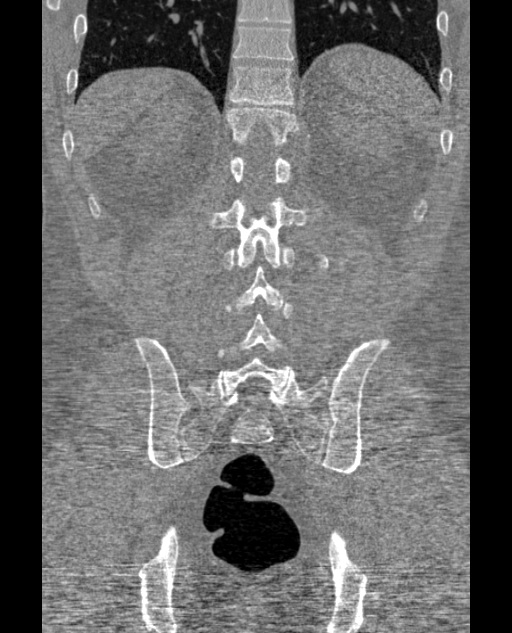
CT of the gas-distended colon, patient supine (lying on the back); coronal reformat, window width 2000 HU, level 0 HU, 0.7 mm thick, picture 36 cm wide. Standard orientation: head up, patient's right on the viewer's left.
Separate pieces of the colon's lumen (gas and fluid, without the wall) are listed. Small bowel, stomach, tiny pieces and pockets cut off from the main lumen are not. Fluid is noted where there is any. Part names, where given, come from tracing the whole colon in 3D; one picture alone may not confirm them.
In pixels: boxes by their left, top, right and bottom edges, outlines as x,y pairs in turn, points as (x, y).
Colon lumen: one piece.
1. Rectum, near the midline: outline (243,455,258,457,269,471,273,485,266,494,243,492,242,499,280,505,299,537,294,556,249,571,215,555,213,544,225,529,210,531,204,524,204,511,213,488,236,489,221,475,230,462); 4.6 cm wide.